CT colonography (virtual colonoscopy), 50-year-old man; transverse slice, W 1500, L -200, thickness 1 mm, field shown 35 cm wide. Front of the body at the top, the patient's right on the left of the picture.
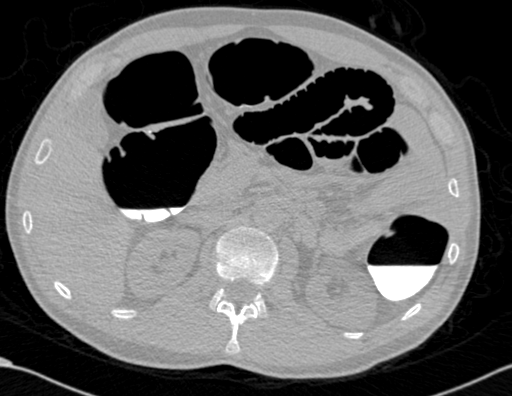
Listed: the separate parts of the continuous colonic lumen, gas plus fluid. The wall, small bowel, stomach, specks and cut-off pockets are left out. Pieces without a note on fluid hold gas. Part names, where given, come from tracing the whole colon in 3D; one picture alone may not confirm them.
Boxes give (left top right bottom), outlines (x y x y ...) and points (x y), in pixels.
The fluid lies against the back wall of the bowel, so the patient is supine.
Height: about 10 cm above the iliac crests. Colon lumen: 4 pieces.
| Part | Side | Place | Width | Content |
| --- | --- | --- | --- | --- |
| right colic (hepatic) flexure running into the ascending colon | on the patient's right | (103 116 215 221) | 5.2 cm | about 10% fluid, tagged bright, near 900 HU, up to 12 mm deep, fluid at (119 205 183 221) |
| right colic (hepatic) flexure | on the patient's right | (104 52 202 127) | 4.6 cm | gas |
| transverse colon | near the midline | (209 39 312 105) | 4.0 cm | gas |
| descending colon | on the patient's left | (368 216 447 300) | 4.1 cm | 40% of it is fluid, tagged bright, near 1100 HU, up to 26 mm deep, fluid at (368 263 436 300) |